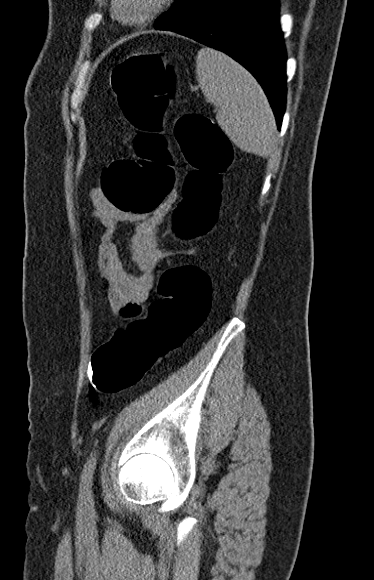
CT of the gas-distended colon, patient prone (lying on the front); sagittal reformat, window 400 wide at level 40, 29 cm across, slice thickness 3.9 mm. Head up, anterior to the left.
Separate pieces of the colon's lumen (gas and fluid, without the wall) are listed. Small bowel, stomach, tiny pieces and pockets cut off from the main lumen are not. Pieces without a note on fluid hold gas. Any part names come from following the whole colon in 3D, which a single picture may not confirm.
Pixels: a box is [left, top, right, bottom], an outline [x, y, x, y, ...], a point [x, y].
The plane lies 9 cm left of the midline. The open lumen of the colon shows in 6 places.
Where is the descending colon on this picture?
Descending colon near the sigmoid colon, outline [184, 267, 195, 267, 209, 279, 210, 301, 202, 322, 179, 344, 158, 354, 136, 381, 109, 390, 92, 382, 88, 366, 96, 351, 110, 343, 118, 330, 126, 332, 134, 324, 146, 322, 153, 304, 172, 300, 172, 294, 163, 294, 158, 287, 167, 272], 3.6 cm wide, a little fluid, tagged (1160 HU), up to 5 mm deep, fluid at [88, 365, 93, 377]; [175, 115, 232, 171], 3.4 cm wide; [175, 172, 219, 235], 2.8 cm wide.
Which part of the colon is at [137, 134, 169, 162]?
Transverse colon, 1.9 cm wide.
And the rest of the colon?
Transverse colon, [102, 161, 173, 211], 3.3 cm wide.
Left colic (splenic) flexure running into the transverse colon, [112, 57, 165, 129], 3.2 cm wide.